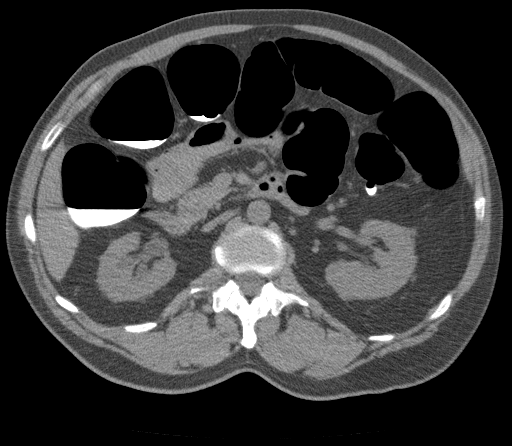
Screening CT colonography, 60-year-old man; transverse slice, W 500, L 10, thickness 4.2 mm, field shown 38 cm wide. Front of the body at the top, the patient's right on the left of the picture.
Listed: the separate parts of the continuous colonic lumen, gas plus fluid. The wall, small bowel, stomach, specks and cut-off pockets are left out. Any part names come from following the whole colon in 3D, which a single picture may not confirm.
In pixels: boxes by their left, top, right and bottom edges, outlines as x,y pairs in turn, points as (x, y).
Patient supine (face up): fluid settles along the back wall.
The slice lies about 8 cm above the iliac crests. Colon lumen: 9 pieces.
Ascending colon, on the patient's right, at (l=63, t=145, r=144, b=226): 5.0 cm wide, fluid fills about 20%, tagged bright, near 1110 HU, up to 16 mm deep, fluid at (l=68, t=205, r=137, b=226). Transverse colon near the right colic (hepatic) flexure, on the patient's right, at (l=98, t=68, r=172, b=147): 5.0 cm wide, about 5% fluid, tagged (1120 HU), up to 7 mm deep, fluid at (l=113, t=138, r=164, b=147). Transverse colon, on the patient's right, at (l=169, t=45, r=236, b=120): 4.5 cm wide, a little fluid, tagged bright, near 1050 HU, up to 5 mm deep, fluid at (l=192, t=114, r=209, b=120). Sigmoid colon, near the midline, at (l=236, t=43, r=293, b=134): 3.7 cm wide, filled with gas. Sigmoid colon, on the patient's left, at outline (282,40,291,40,295,45,298,41,306,41,335,46,361,59,388,82,387,102,375,111,365,112,325,92,322,83,316,88,303,85,296,76,296,55,290,65,279,45): 3.3 cm wide, no fluid. Sigmoid colon, on the patient's left, at (l=284, t=109, r=347, b=204): 3.5 cm wide, gas-filled, no fluid. Sigmoid colon, on the patient's left, at (l=287, t=116, r=298, b=130): 0.6 cm wide, gas-filled, no fluid. Sigmoid colon, on the patient's left, at (l=356, t=135, r=402, b=185): 2.6 cm wide, gas-filled, no fluid. Descending colon, on the patient's left, at outline (414,93,429,96,448,120,456,157,444,168,454,168,455,172,445,185,431,184,426,177,433,173,418,170,388,134,387,123,381,124,395,103): 4.1 cm wide, gas-filled, no fluid.
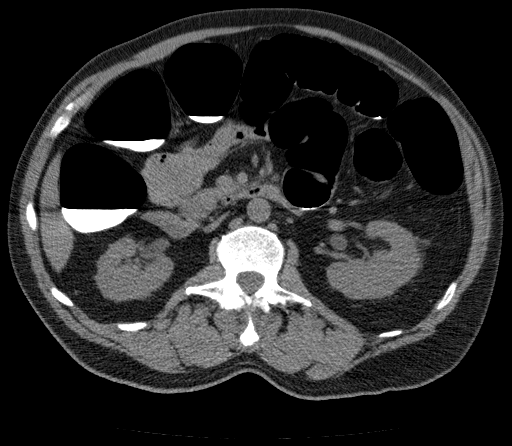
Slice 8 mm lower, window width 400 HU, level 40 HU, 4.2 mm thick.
Colon lumen: 9 pieces.
Ascending colon, on the patient's right, at (l=62, t=145, r=144, b=232): 5.4 cm wide, about 25% fluid, contrast-tagged, about 1150 HU, up to 21 mm deep, fluid at (l=63, t=205, r=135, b=232). Transverse colon, on the patient's right, at (l=86, t=71, r=167, b=150): 5.0 cm wide, about 10% fluid, contrast-tagged, about 1080 HU, up to 10 mm deep, fluid at (l=105, t=137, r=162, b=150). Transverse colon, on the patient's right, at (l=174, t=45, r=240, b=122): 4.8 cm wide, fluid fills about 5%, tagged bright, near 1070 HU, up to 7 mm deep, fluid at (l=191, t=114, r=221, b=122). Sigmoid colon, on the patient's left, at outline (283,35,335,45,352,58,373,66,377,74,384,74,393,83,394,105,384,115,365,113,359,108,364,97,362,90,352,103,345,102,338,96,340,80,329,92,301,86,298,77,292,79,285,67,282,75,290,88,276,106,266,108,246,99,241,89,253,52,260,44): 3.4 cm wide, filled with gas. Sigmoid colon, near the midline, at (l=245, t=108, r=261, b=120): 0.7 cm wide, gas only. Sigmoid colon, on the patient's left, at (l=271, t=100, r=345, b=173): 2.5 cm wide, gas only. Sigmoid colon, on the patient's left, at (l=284, t=171, r=328, b=210): 2.4 cm wide, fluid fills about 10%, not tagged, about 50 HU, fluid at (l=290, t=201, r=318, b=210). Sigmoid colon, on the patient's left, at (l=355, t=130, r=400, b=177): 2.7 cm wide, no fluid. Descending colon, on the patient's left, at (l=390, t=99, r=461, b=192): 3.9 cm wide, filled with gas.
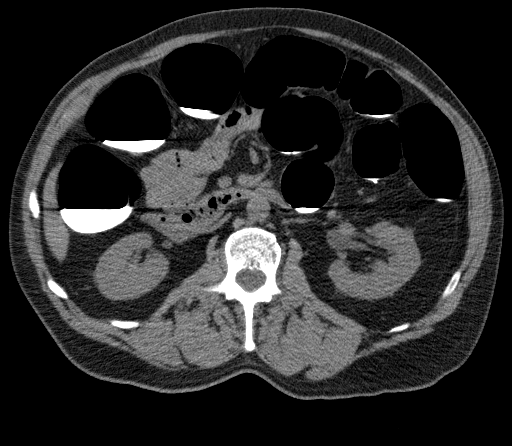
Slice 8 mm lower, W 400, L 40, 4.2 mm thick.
Colon lumen: 10 pieces.
Ascending colon, on the patient's right, at (l=60, t=146, r=135, b=233): 4.7 cm wide, 30% of it is fluid, tagged bright, near 1160 HU, up to 22 mm deep, fluid at (l=62, t=205, r=127, b=233). Transverse colon, on the patient's right, at (l=87, t=77, r=168, b=150): 5.1 cm wide, fluid fills about 10%, tagged (1170 HU), up to 10 mm deep, fluid at (l=103, t=138, r=163, b=150). Transverse colon, on the patient's right, at (l=162, t=45, r=241, b=116): 5.1 cm wide, 5% of it is fluid, tagged bright, near 930 HU, up to 8 mm deep, fluid at (l=181, t=106, r=216, b=116). Sigmoid colon, on the patient's left, at outline (283,37,312,41,338,52,343,64,335,85,327,87,324,81,319,85,286,82,267,103,249,102,243,94,249,65,265,47): 3.4 cm wide, gas only. Sigmoid colon, on the patient's left, at (l=263, t=97, r=340, b=157): 3.8 cm wide, gas, with bright residue at its wall. Sigmoid colon, on the patient's left, at (l=282, t=161, r=332, b=212): 3.5 cm wide, 10% of it is fluid, tagged (660 HU), fluid at (l=287, t=201, r=317, b=212). Sigmoid colon, on the patient's left, at outline (350,63,356,63,361,65,364,69,364,73,353,90,348,95,344,95,339,91,339,87): 1.3 cm wide, gas-filled, no fluid. Sigmoid colon, on the patient's left, at (l=351, t=73, r=400, b=113): 2.7 cm wide, gas-filled; some tagged residue lies along the wall. Sigmoid colon, on the patient's left, at (l=353, t=126, r=399, b=176): 3.1 cm wide, no fluid. Descending colon, on the patient's left, at (l=401, t=106, r=462, b=200): 3.9 cm wide, a little fluid, tagged bright, near 290 HU, up to 4 mm deep, fluid at (l=437, t=195, r=449, b=200).